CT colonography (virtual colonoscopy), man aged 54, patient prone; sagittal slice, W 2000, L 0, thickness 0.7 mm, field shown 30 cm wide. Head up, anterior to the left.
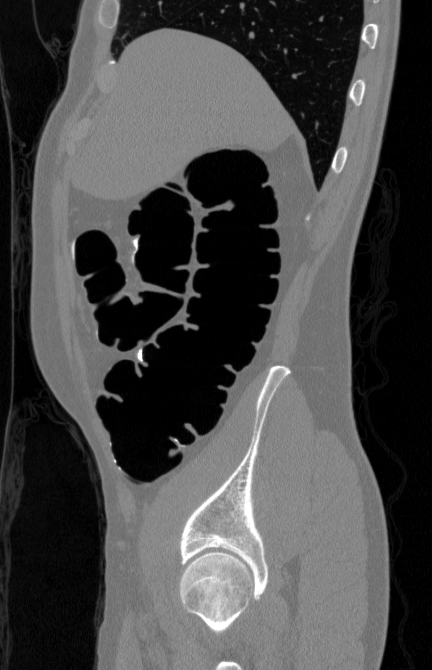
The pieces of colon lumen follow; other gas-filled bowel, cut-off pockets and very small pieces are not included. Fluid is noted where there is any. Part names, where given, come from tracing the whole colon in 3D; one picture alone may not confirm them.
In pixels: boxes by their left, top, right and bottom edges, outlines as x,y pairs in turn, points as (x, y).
The plane lies 9 cm right of the midline. Colon lumen: 3 pieces.
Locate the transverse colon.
Outline (92,230,102,232,110,240,114,260,124,276,119,290,110,298,105,297,108,305,125,296,137,305,143,302,139,294,143,292,182,300,173,316,130,349,120,350,121,340,117,336,110,345,100,340,95,317,100,303,89,300,84,284,96,272,81,275,73,269,71,245), 2.8 cm wide, under 5% fluid, tagged bright, near 380 HU, up to 4 mm deep, fluid at (l=71, t=244, r=75, b=262); (l=128, t=188, r=193, b=292), 3.8 cm wide, a little fluid, tagged (490 HU), up to 6 mm deep, fluid at (l=131, t=237, r=139, b=262).
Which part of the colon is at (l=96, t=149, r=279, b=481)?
Stretch from the right colic (hepatic) flexure to the cecum, 5.2 cm wide, under 5% fluid, contrast-tagged, about 1550 HU, up to 6 mm deep, fluid at (l=137, t=350, r=145, b=361).